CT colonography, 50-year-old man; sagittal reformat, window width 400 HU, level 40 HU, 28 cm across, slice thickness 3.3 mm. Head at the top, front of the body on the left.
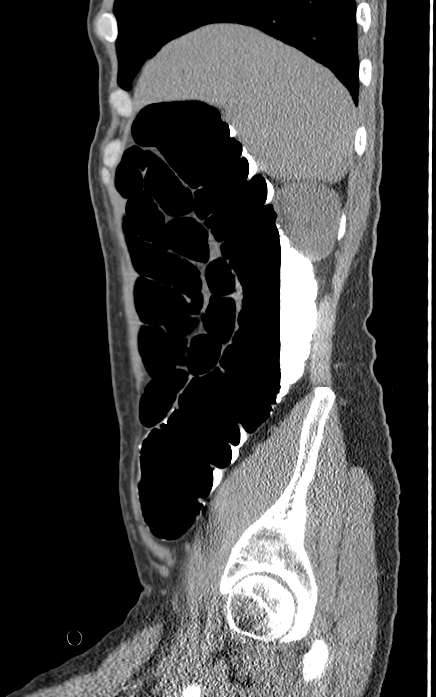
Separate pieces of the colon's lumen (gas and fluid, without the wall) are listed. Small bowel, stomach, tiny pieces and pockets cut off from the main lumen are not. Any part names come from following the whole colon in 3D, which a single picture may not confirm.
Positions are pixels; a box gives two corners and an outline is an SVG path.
Position: supine (face up), as the fluid layers on the posterior side.
The plane lies 8 cm right of the midline. One piece of colon lumen.
1. Ascending colon near the hepatic flexure: outline M187 102L215 109L213 122L235 132L227 138L240 145L238 159L253 161L256 175L271 184L272 196L260 206L270 205L272 223L310 263L316 319L301 374L278 402L268 403L267 416L252 430L235 422L245 439L240 445L226 441L235 446L234 460L207 463L220 472L218 482L195 497L190 523L168 537L151 528L143 510V446L180 410V397L193 379L216 369L228 374L221 360L241 330L245 296L233 258L223 255L228 238L218 240L205 223L216 211L202 218L196 212V192L206 184L191 186L158 145L140 143L133 134L145 108Z; 4.7 cm wide; about 15% fluid, contrast-tagged, about 1330 HU, up to 29 mm deep, fluid at x1=228 y1=127 x2=235 y2=135, x1=244 y1=160 x2=257 y2=180, x1=264 y1=179 x2=272 y2=202, x1=273 y1=222 x2=316 y2=401, x1=238 y1=429 x2=245 y2=444, x1=229 y1=445 x2=237 y2=460 and x1=210 y1=470 x2=220 y2=488.